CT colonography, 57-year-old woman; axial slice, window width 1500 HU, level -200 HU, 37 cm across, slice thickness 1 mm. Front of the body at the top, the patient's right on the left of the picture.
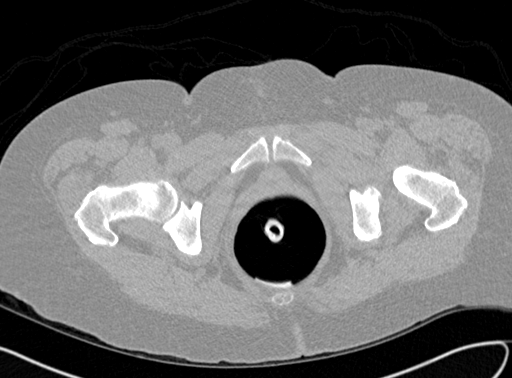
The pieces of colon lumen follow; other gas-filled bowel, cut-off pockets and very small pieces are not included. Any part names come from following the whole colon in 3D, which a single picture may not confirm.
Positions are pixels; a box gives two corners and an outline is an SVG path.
Position: supine, as the fluid layers on the posterior side.
Level: about 14 cm below the top of the iliac crests. The open lumen of the colon shows in one place.
1. Rectum: x1=234 y1=198 x2=325 y2=288 (less an island that is not lumen, at outline M270 216L276 217L285 227L284 236L281 241L277 244L272 243L264 235L262 231L264 223Z); 3.2 cm wide; about 5% fluid, tagged bright, near 270 HU, up to 8 mm deep, fluid at x1=258 y1=278 x2=293 y2=288.